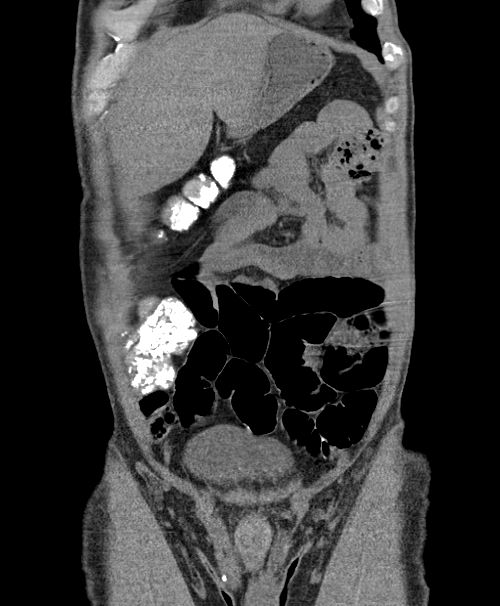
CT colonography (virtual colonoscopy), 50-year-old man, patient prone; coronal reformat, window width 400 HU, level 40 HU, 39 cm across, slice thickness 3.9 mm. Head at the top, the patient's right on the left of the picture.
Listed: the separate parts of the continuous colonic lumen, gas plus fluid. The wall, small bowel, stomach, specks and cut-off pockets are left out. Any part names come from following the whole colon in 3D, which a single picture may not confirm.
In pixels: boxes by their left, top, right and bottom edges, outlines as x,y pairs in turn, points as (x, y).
Colon lumen: 7 pieces.
1. Cecum, on the patient's right: (l=125, t=307, r=193, b=394); 3.3 cm wide; filled with fluid, tagged bright, near 530 HU.
2. Transverse colon, on the patient's right: outline (199,176,205,176,210,182,216,184,216,196,208,205,199,206,196,217,186,226,176,228,166,216,164,210,170,200,182,196,186,182); 2.3 cm wide; fluid-filled, almost no gas, tagged bright, near 420 HU.
3. Transverse colon, near the midline: (l=211, t=159, r=233, b=183); 1.6 cm wide; fluid-filled, almost no gas, contrast-tagged, about 940 HU.
4. Sigmoid colon, near the midline: outline (234,359,256,366,267,381,268,389,261,395,271,395,275,400,274,424,268,431,255,431,241,419,233,405,233,397,237,392,235,387,226,395,221,393,217,382,228,363); 2.4 cm wide; filled with gas.
5. Sigmoid colon, on the patient's left: outline (288,410,293,410,294,412,305,415,305,424,308,423,310,420,312,422,312,427,304,442,298,436,294,435,285,425,284,416); 1.5 cm wide; no fluid.
6. Sigmoid colon, on the patient's left: (l=308, t=431, r=319, b=450); 0.9 cm wide; filled with gas.
7. Sigmoid colon, on the patient's left: outline (367,391,374,393,374,402,365,426,362,423,358,425,362,430,358,439,352,441,351,436,347,435,346,439,349,443,347,445,332,443,320,431,317,424,318,418,332,406,338,408,339,405,346,408,347,405,343,400,346,395); 2.5 cm wide; gas only.